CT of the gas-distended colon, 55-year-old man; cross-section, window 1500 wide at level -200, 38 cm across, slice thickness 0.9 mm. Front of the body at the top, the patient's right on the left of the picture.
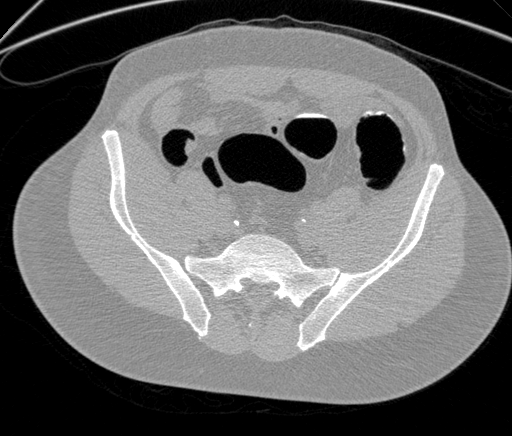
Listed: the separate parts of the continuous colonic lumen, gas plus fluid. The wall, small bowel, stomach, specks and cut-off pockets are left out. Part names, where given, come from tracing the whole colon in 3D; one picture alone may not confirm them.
Boxes give (left top right bottom), outlines (x y x y ...) and points (x y), in pixels.
Position: prone (face down), as the fluid layers on the anterior side.
The slice lies about 6 cm below the top of the iliac crests. 3 separate pieces of colon lumen.
1. Sigmoid colon, near the midline: (219 134 304 191); 3.4 cm wide; gas-filled, no fluid.
2. Sigmoid colon, on the patient's left: (285 113 335 158); 3.0 cm wide; fluid fills about 10%, contrast-tagged, about 700 HU, up to 5 mm deep, fluid at (297 113 326 119).
3. Sigmoid colon near the descending colon, on the patient's left: (357 112 403 188); 3.1 cm wide; under 5% fluid, tagged (270 HU), up to 4 mm deep, fluid at (364 112 378 117).